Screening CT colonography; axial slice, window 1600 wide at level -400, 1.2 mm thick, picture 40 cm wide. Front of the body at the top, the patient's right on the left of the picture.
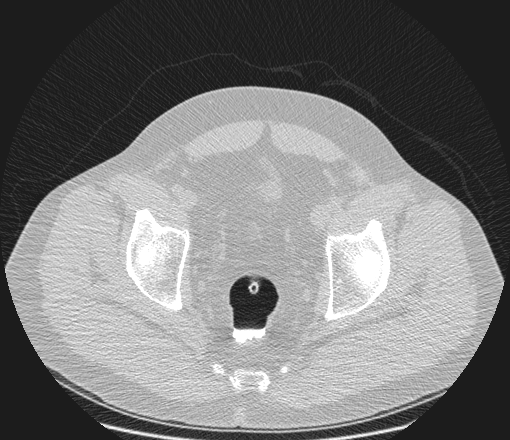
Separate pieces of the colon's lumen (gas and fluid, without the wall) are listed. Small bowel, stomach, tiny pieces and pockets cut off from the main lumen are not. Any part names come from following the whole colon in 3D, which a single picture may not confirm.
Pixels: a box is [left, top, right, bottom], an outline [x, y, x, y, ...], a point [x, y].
Patient supine (face up): fluid settles along the posterior wall.
The slice lies about 13 cm below the top of the iliac crests. The open lumen of the colon shows in one place.
Rectum, near the midline, at outline [246, 277, 249, 282, 247, 289, 251, 295, 257, 294, 261, 280, 264, 279, 272, 284, 277, 297, 272, 310, 265, 316, 262, 324, 265, 328, 264, 333, 260, 337, 252, 337, 241, 342, 234, 336, 234, 329, 238, 325, 234, 325, 234, 308, 230, 303, 230, 292, 235, 282]: 2.6 cm wide, 20% of it is fluid, tagged bright, near 890 HU, up to 13 mm deep, fluid at [234, 326, 265, 342].
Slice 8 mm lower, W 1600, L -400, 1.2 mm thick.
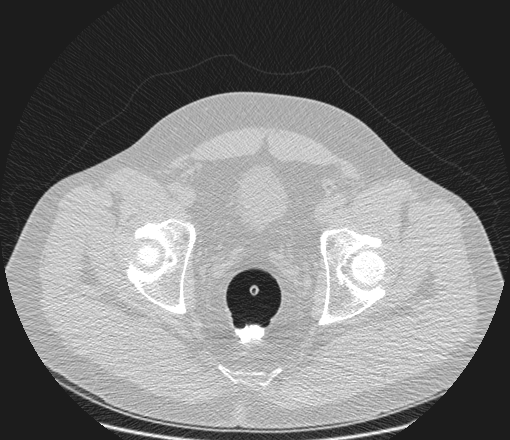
Colon lumen: one piece.
Rectum, near the midline, at [227, 270, 280, 342]: 4.1 cm wide, about 15% fluid, tagged bright, near 970 HU, up to 16 mm deep, fluid at [236, 323, 264, 342].
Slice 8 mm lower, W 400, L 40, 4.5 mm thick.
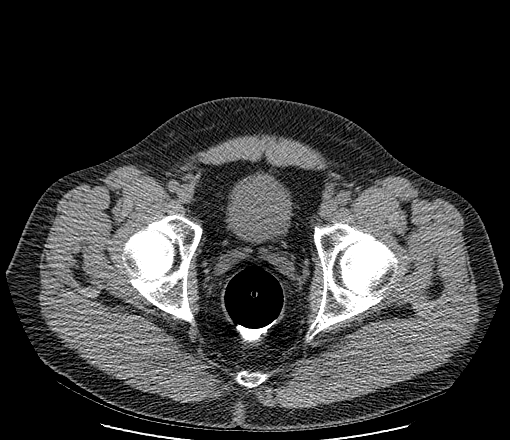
One piece of colon lumen.
Rectum, near the midline, at [225, 269, 281, 339]: 4.3 cm wide, fluid fills about 15%, tagged bright, near 860 HU, fluid at [237, 320, 273, 339].